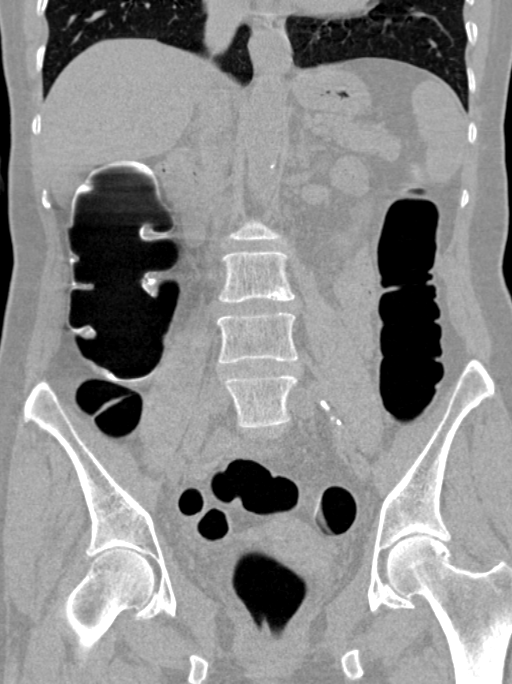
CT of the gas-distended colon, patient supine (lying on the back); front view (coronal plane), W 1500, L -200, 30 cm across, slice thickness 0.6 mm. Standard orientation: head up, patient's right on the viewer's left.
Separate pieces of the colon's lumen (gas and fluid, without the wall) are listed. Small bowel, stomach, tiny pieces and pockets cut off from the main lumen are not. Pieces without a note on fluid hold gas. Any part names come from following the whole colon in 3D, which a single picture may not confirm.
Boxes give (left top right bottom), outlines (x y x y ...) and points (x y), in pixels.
The open lumen of the colon shows in 5 places.
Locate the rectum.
Near the midline, (235 556 303 626), 2.9 cm wide.
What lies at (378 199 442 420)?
Descending colon near the sigmoid colon, 3.4 cm wide.
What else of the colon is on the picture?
Stretch from the right colic (hepatic) flexure to the cecum-ascending junction, on the patient's right, (69 162 178 377), 4.3 cm wide, gas-filled; some tagged residue lies along the wall.
Sigmoid colon, near the midline, (212 460 297 512), 2.3 cm wide.
Sigmoid colon, on the patient's left, (322 487 355 533), 1.9 cm wide.